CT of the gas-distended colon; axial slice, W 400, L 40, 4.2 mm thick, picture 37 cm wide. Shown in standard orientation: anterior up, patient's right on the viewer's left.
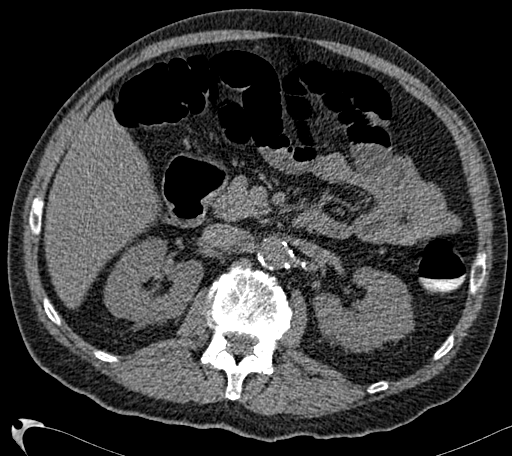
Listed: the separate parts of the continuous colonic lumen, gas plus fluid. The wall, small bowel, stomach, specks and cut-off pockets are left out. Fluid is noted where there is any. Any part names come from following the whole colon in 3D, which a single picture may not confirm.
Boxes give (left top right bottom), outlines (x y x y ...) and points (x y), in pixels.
The fluid lies against the back wall of the bowel, so the patient is supine (face up).
Height: about 9 cm above the top of the iliac crests. The open lumen of the colon shows in 4 places.
1. Transverse colon, on the patient's right: (117 107 133 124); 0.7 cm wide.
2. Transverse colon, on the patient's right: (121 58 209 123); 3.6 cm wide.
3. Descending colon, on the patient's left: (421 255 463 290); 2.6 cm wide; fluid fills about 40%, near 200 HU, up to 12 mm deep, fluid at (421 274 463 290).
4. Descending colon, on the patient's left: (429 241 447 251); 0.7 cm wide.